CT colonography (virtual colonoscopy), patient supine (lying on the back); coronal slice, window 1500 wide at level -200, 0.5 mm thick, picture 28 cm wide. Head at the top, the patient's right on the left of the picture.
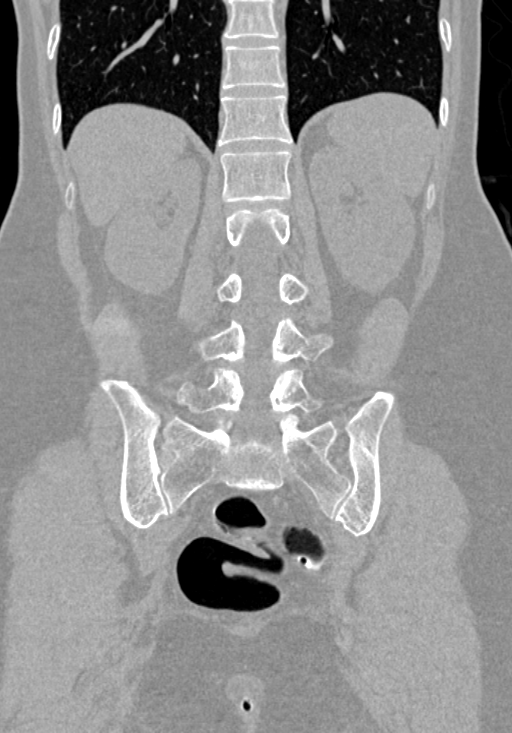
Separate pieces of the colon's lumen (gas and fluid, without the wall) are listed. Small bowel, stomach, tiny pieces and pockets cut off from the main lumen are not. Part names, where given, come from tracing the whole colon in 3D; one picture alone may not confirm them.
Pixels: a box is [left, top, right, bottom], an outline [x, y, x, y, ...], a point [x, y].
Colon lumen: 3 pieces.
| Part | Side | Place | Width | Content |
| --- | --- | --- | --- | --- |
| rectum near the sigmoid colon | near the midline | outline [203, 537, 259, 559, 269, 560, 273, 556, 279, 559, 281, 565, 275, 571, 229, 559, 220, 565, 227, 578, 242, 576, 273, 587, 278, 593, 275, 602, 258, 609, 233, 609, 214, 608, 191, 600, 181, 587, 178, 562, 186, 547] | 2.4 cm | no fluid |
| sigmoid colon | near the midline | [216, 497, 264, 526] | 1.5 cm | no fluid |
| sigmoid colon | near the midline | outline [304, 530, 315, 534, 321, 541, 323, 552, 325, 555, 325, 559, 321, 567, 319, 568, 307, 568, 305, 565, 306, 562, 305, 561, 302, 561, 301, 558, 295, 558, 293, 550, 290, 549, 293, 548, 292, 543, 291, 542, 288, 545, 286, 543, 287, 540, 291, 541, 292, 543, 296, 537, 296, 533, 299, 531, 301, 534, 304, 534, 305, 533] | 1.5 cm | both gas and fluid |